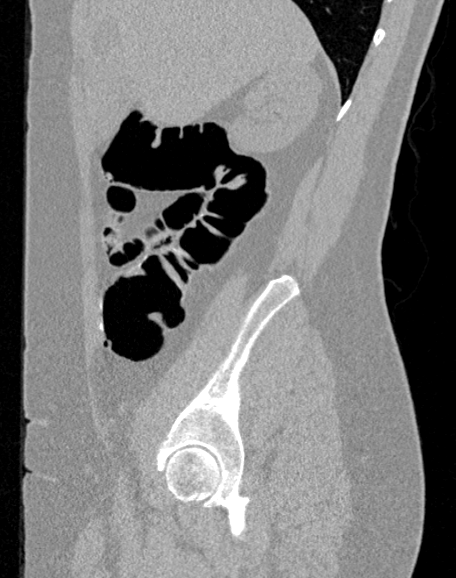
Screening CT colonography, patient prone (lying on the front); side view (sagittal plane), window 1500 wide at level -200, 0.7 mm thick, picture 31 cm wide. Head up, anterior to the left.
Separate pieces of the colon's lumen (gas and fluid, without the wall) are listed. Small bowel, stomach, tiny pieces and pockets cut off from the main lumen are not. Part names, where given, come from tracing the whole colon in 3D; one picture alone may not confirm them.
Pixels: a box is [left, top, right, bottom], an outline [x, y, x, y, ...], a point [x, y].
The plane lies 7 cm right of the midline. The open lumen of the colon shows in 4 places.
Cecum-ascending junction at outline [150, 256, 157, 257, 178, 288, 183, 319, 170, 327, 160, 311, 147, 313, 147, 319, 160, 328, 162, 342, 154, 354, 135, 361, 116, 353, 112, 341, 100, 330, 99, 300, 121, 277, 146, 276, 142, 265]: 3.3 cm wide, a little fluid, up to 4 mm deep, fluid at [99, 298, 104, 306] and [99, 308, 104, 332]. Stretch from the transverse colon to the ascending colon at outline [133, 112, 141, 115, 140, 123, 147, 121, 156, 127, 150, 143, 153, 149, 160, 146, 165, 128, 179, 128, 180, 140, 184, 127, 198, 124, 201, 134, 205, 123, 214, 123, 223, 129, 234, 154, 260, 164, 265, 199, 243, 223, 239, 234, 227, 236, 204, 216, 223, 218, 209, 211, 209, 202, 219, 188, 233, 191, 246, 184, 246, 172, 221, 183, 232, 169, 220, 163, 212, 172, 214, 185, 209, 189, 201, 184, 189, 189, 150, 190, 115, 180, 103, 168, 102, 158]: 3.4 cm wide, gas-filled, no fluid. Ascending colon at [165, 252, 187, 282]: 0.5 cm wide, filled with gas. Ascending colon at outline [197, 221, 209, 233, 227, 238, 229, 244, 215, 262, 196, 262, 197, 268, 192, 268, 184, 259, 194, 264, 196, 262, 195, 259, 181, 246, 180, 240, 186, 229, 197, 226]: 2.1 cm wide, filled with gas.